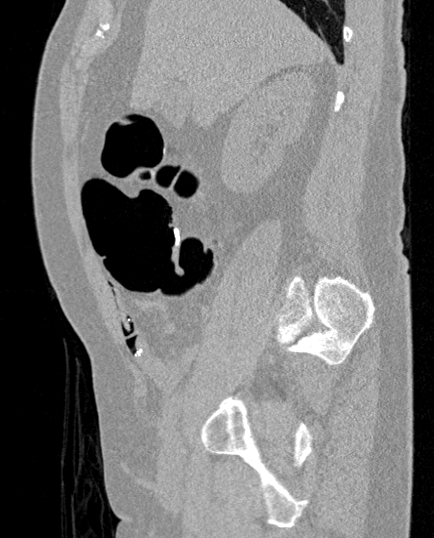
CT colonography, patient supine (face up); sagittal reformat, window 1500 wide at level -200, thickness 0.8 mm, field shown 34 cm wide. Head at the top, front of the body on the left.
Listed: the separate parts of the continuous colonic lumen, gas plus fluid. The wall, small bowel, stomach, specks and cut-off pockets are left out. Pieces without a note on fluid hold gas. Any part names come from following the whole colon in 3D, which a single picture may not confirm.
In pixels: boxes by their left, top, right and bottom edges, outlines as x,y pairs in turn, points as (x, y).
The plane lies 7 cm right of the midline. Colon lumen: 4 pieces.
Stretch from the ascending colon to the cecum at outline (91,179,104,180,130,199,137,198,143,190,161,196,171,208,167,225,177,230,179,237,178,244,170,247,174,273,180,277,185,274,179,264,181,245,186,239,195,239,201,243,203,253,212,253,212,264,204,279,179,294,165,293,159,287,152,291,131,290,121,284,107,269,107,257,96,251,89,234,82,190): 5.5 cm wide, a little fluid, contrast-tagged, about 1660 HU, up to 6 mm deep, fluid at (l=172, t=230, r=179, b=245). Transverse colon at (l=101, t=115, r=162, b=176): 3.4 cm wide. Hepatic flexure at outline (165,166,171,166,174,168,179,167,172,177,168,186,166,187,162,186,157,181,156,178,158,171): 1.2 cm wide. Hepatic flexure at (l=174, t=171, r=196, b=197): 1.6 cm wide.